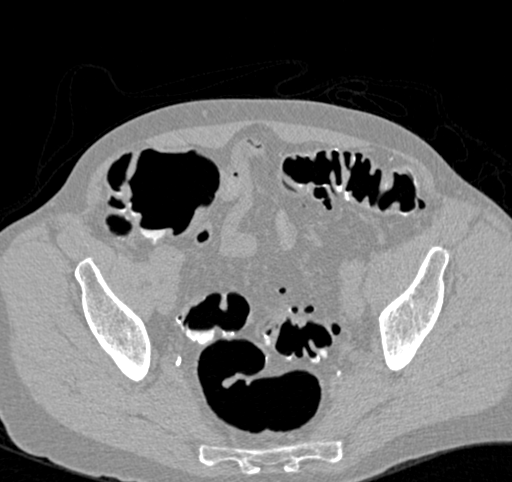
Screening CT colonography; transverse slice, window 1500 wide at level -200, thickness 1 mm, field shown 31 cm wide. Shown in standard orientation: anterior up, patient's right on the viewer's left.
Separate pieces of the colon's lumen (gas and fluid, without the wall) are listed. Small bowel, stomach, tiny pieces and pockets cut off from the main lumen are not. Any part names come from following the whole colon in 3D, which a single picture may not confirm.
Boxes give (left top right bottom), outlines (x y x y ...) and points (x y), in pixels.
The fluid lies against the posterior wall of the bowel, so the patient is supine.
Height: about 11 cm below the top of the iliac crests. The open lumen of the colon shows in 10 places.
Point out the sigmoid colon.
Near the midline, (184 294 248 329), 1.5 cm wide, gas, with bright residue at its wall; sigmoid colon near the rectum, across the midline, outline (220 340 247 341 264 356 260 369 250 374 236 371 221 381 223 388 228 389 238 380 249 386 259 379 306 372 319 387 314 413 298 427 265 427 256 432 220 417 208 403 198 374 202 352), 3.2 cm wide, gas-filled, no fluid; on the patient's left, outline (288 320 292 326 296 326 298 329 303 328 307 323 323 327 330 337 330 343 328 345 317 346 313 339 309 338 307 344 309 349 315 354 313 356 309 354 305 346 301 347 300 356 296 355 293 350 289 354 280 352 276 348 276 344 282 325), 1.4 cm wide, gas, with bright residue at its wall; on the patient's left, outline (323 151 325 158 329 161 333 159 333 151 338 154 341 192 336 189 337 180 333 169 328 174 329 183 324 182 320 184 312 180 299 182 283 169 283 164 288 158 296 160 297 156 303 159 307 157 310 161 314 162 317 154), 1.4 cm wide, almost all gas; on the patient's left, (314 187 330 208), 0.6 cm wide, filled with gas; on the patient's left, outline (356 154 361 155 361 163 366 159 368 160 368 174 370 176 373 176 376 170 380 171 377 187 378 193 376 200 372 204 370 203 367 194 359 201 353 195 351 189 348 190 348 198 346 198 346 188 351 177 351 169 356 162), 1.4 cm wide, gas-filled, no fluid; on the patient's left, outline (395 173 400 176 406 175 413 185 414 205 408 210 402 210 401 203 398 200 392 201 383 209 381 209 378 204 381 196 393 187), 1.3 cm wide, no fluid.
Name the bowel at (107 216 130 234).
Cecum, 0.9 cm wide, no fluid.
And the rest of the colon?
Cecum, on the patient's right, outline (128 154 130 154 130 157 124 172 124 179 117 187 118 190 116 190 111 186 108 180 109 170 112 165 122 156), 1.0 cm wide, no fluid.
Cecum, on the patient's right, (129 149 218 239), 4.2 cm wide, fluid fills about 5%, tagged (430 HU), up to 8 mm deep, fluid at (140 227 168 239).
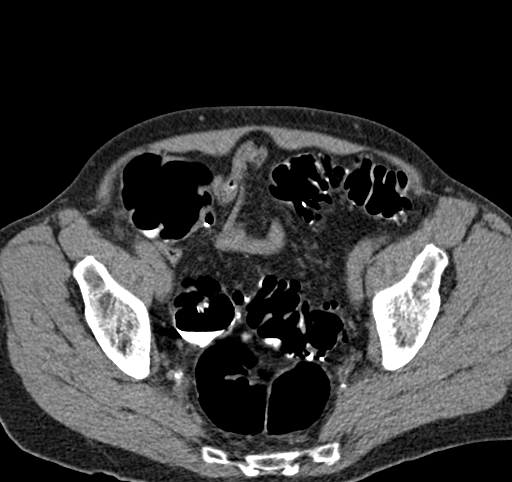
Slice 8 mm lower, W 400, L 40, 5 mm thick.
The open lumen of the colon shows in 9 places.
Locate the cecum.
On the patient's right, (124 155 207 237), 3.1 cm wide, a little fluid, tagged bright, near 380 HU, up to 5 mm deep, fluid at (141 227 156 234).
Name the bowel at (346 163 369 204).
Sigmoid colon, 1.0 cm wide, gas-filled, no fluid.
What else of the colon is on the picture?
Sigmoid colon, on the patient's right, (176 294 233 329), 1.4 cm wide, gas-filled; some tagged residue lies along the wall.
Sigmoid colon near the rectum, near the midline, (197 345 263 432), 2.9 cm wide, gas-filled, no fluid.
Sigmoid colon, near the midline, outline (293 281 298 284 298 288 292 290 298 300 292 308 282 312 280 318 282 322 287 322 297 313 293 327 303 338 299 353 294 349 285 348 284 341 277 335 260 335 259 330 274 317 274 312 270 308 264 311 254 325 250 323 248 318 249 313 256 305 272 298 281 282 285 285 280 293 284 294 292 289 291 283), 1.1 cm wide, gas, with bright residue at its wall.
Upper rectum or lowest sigmoid colon, (269 365 327 432), 3.0 cm wide, filled with gas.
Sigmoid colon, on the patient's left, outline (303 156 310 157 310 162 316 179 308 172 303 175 303 181 317 192 314 195 307 197 307 200 311 201 309 203 298 194 286 191 273 176 274 171 279 166 282 166 287 172 290 172 295 164 294 161), 1.3 cm wide, gas only.
Sigmoid colon, on the patient's left, outline (315 312 333 315 339 320 340 325 338 329 333 325 326 325 325 330 330 336 334 337 335 339 332 345 324 349 314 345 307 336 308 326 312 328 316 327 317 321 313 315), 1.1 cm wide, filled with gas.
Sigmoid colon, on the patient's left, outline (379 167 384 169 380 178 380 184 382 186 386 185 389 173 391 172 393 174 391 187 396 196 396 204 398 208 388 216 385 215 385 210 382 207 376 212 370 212 367 208 367 205 374 195 376 189 375 169), 1.3 cm wide, filled with gas.
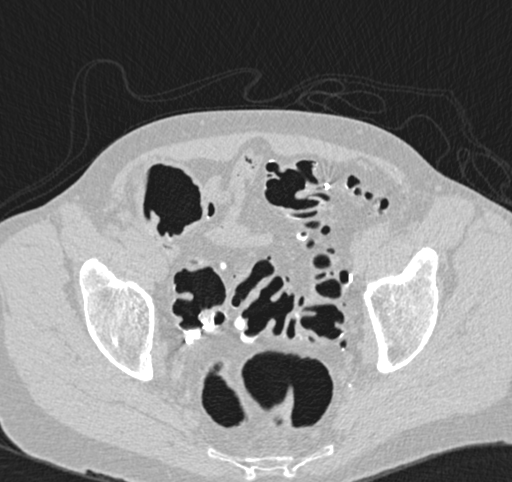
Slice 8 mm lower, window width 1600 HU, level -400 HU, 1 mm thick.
Colon lumen: 9 pieces.
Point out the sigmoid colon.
On the patient's right, outline (208 267 222 283 223 300 210 307 200 308 196 317 201 324 202 320 205 320 200 326 184 327 180 324 183 317 174 312 173 306 178 299 186 302 192 301 194 295 189 290 180 292 176 290 175 275 184 269 193 273), 1.9 cm wide, gas, with bright residue at its wall; near the midline, outline (211 373 219 377 237 399 243 416 236 424 225 426 217 422 204 407 203 390 205 381), 1.9 cm wide, no fluid; near the midline, outline (261 261 267 261 272 267 272 272 258 280 247 292 244 298 241 298 239 300 238 305 234 305 232 303 232 300 236 294 237 287 250 276 254 266), 0.9 cm wide, gas only; near the midline, outline (276 277 281 279 282 284 270 295 269 300 274 303 283 293 288 297 293 296 292 307 284 316 280 332 276 334 274 332 276 320 274 317 270 317 256 333 247 334 245 332 249 328 249 319 242 315 243 312 259 298 261 291), 1.4 cm wide, gas, with bright residue at its wall; near the midline, outline (301 161 311 161 311 175 316 182 306 178 303 188 296 190 293 197 296 200 306 199 317 203 302 208 272 203 266 196 267 182 271 179 279 180 281 178 273 170 268 170 267 164 275 163 277 171 280 173 284 173 288 169 299 172 297 163), 1.6 cm wide, filled with gas; on the patient's left, outline (324 305 334 306 342 315 342 321 335 320 333 322 333 326 340 331 339 334 333 338 325 335 319 335 313 329 310 327 305 327 301 323 302 318 314 317 317 314 315 310 311 309 313 307), 1.3 cm wide, filled with gas; on the patient's left, (316 280 339 297), 1.0 cm wide, no fluid.
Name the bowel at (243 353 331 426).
Rectum near the sigmoid colon, 2.7 cm wide, gas-filled, no fluid.
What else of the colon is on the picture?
Cecum, on the patient's right, (144 164 201 235), 2.9 cm wide, gas-filled, no fluid.